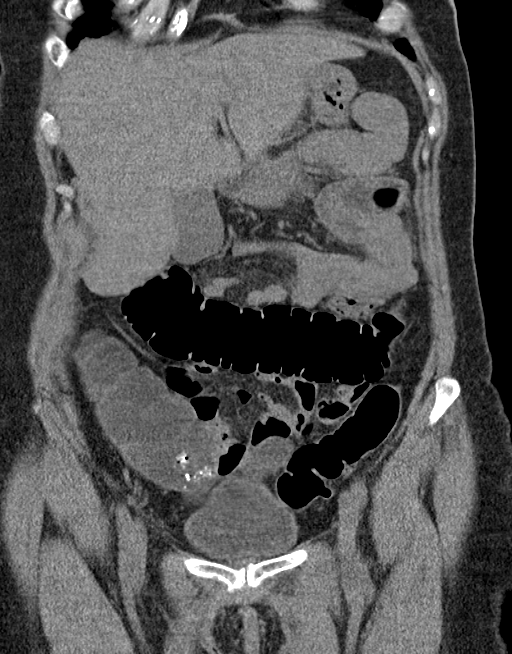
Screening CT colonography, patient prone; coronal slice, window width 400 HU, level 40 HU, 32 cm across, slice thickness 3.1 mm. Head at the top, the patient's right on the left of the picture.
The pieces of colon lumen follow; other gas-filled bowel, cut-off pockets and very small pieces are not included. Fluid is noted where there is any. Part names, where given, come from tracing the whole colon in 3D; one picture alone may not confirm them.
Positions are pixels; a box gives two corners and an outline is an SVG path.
5 separate pieces of colon lumen.
| Part | Side | Place | Width | Content |
| --- | --- | --- | --- | --- |
| stretch from the ascending colon to the cecum | on the patient's right | outline M98 334L118 339L131 353L132 361L145 367L171 392L181 395V403L191 407L199 420L197 424L209 431L206 439L216 448V475L204 488L186 487L174 478H150L133 465L124 447L114 446L102 437V427L94 418L97 399L85 393L83 376L77 368L84 344Z | 4.8 cm | filled with fluid, untagged (20 HU) |
| transverse colon | across the midline | outline M174 266L188 276L190 295L197 291L202 298L201 314L211 301L228 303L240 316L257 312L262 321L265 308L274 306L288 307L290 319L295 310L306 312L309 324L317 314L328 315L336 324H356L360 337L369 326L372 338L384 335L382 373L372 380L363 370L361 380L350 383L332 373L329 380L307 378L305 365L288 374L282 364L268 371L256 360L254 369L241 371L232 360L224 366L194 359L193 350L185 357L163 354L151 343L157 331L144 337L124 303L149 283L171 279Z | 3.4 cm | gas |
| sigmoid colon | near the midline | outline M275 438L287 440L294 445L293 450L280 460H277L276 458H266L265 460L258 461L255 467V474L257 476L241 473L238 470V466L251 449Z | 1.3 cm | fluid-filled, almost no gas, not tagged, about 30 HU |
| sigmoid colon near the descending colon | on the patient's left | outline M378 387L389 388L396 395V415L387 432L372 447H364L352 461L340 455L337 475L327 476L312 464L307 467L329 491L328 496L316 493L297 506L288 502L280 493L279 480L284 475L294 478L295 472L289 467L294 457L301 449L319 445L339 431Z | 2.3 cm | gas |
| transverse colon | on the patient's left | outline M377 315L389 316L397 323L401 324L402 327L393 336H390L383 329L377 327L374 324V319Z | 0.9 cm | gas |